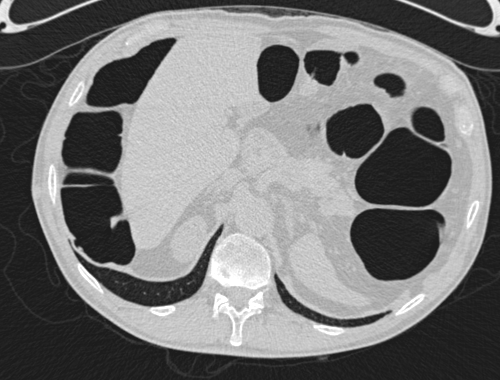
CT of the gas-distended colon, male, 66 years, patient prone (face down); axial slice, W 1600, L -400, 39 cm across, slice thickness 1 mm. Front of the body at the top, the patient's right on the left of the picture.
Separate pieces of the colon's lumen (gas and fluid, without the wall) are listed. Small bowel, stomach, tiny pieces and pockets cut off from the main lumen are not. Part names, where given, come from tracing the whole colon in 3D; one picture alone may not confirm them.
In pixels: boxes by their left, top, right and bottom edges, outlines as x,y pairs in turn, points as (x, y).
Height: about 15 cm above the iliac crests. 7 separate pieces of colon lumen.
Colon, on the patient's right, at (l=61, t=173, r=134, b=264): 3.6 cm wide, no fluid. Colon, on the patient's right, at (l=62, t=111, r=121, b=171): 4.1 cm wide, no fluid. Colon, on the patient's right, at outline (172,38,174,42,135,101,107,106,87,102,94,77,100,69,114,61,134,56,153,42): 3.3 cm wide, filled with gas. Colon, on the patient's left, at (l=327, t=104, r=383, b=157): 3.6 cm wide, filled with gas. Colon, on the patient's left, at (l=351, t=209, r=443, b=279): 5.4 cm wide, gas-filled, no fluid. Colon, on the patient's left, at (l=355, t=128, r=450, b=206): 5.4 cm wide, no fluid. Colon, on the patient's left, at (l=413, t=108, r=443, b=140): 2.0 cm wide, gas-filled, no fluid.